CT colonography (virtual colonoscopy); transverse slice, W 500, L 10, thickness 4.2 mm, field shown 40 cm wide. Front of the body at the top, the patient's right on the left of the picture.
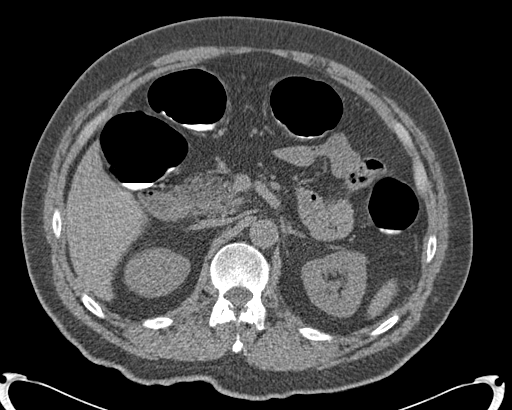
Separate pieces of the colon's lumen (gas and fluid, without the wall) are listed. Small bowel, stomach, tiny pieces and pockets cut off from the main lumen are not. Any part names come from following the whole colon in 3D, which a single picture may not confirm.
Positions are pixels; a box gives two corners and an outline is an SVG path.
The fluid lies against the posterior wall of the bowel, so the patient is supine (lying on the back).
Level: about 11 cm above the iliac crests. Colon lumen: 4 pieces.
1. Ascending colon near the hepatic flexure, on the patient's right: x1=101 y1=113 x2=186 y2=187; 4.7 cm wide; fluid fills about 5%, tagged bright, near 890 HU, up to 5 mm deep, fluid at x1=123 y1=181 x2=151 y2=187.
2. Transverse colon near the hepatic flexure, on the patient's right: x1=149 y1=70 x2=224 y2=128; 4.2 cm wide; fluid fills about 5%, near 130 HU, up to 5 mm deep, fluid at x1=185 y1=122 x2=211 y2=128.
3. Transverse colon, on the patient's left: x1=271 y1=78 x2=341 y2=135; 4.1 cm wide; gas only.
4. Descending colon, on the patient's left: x1=370 y1=180 x2=415 y2=228; 3.5 cm wide; filled with gas.